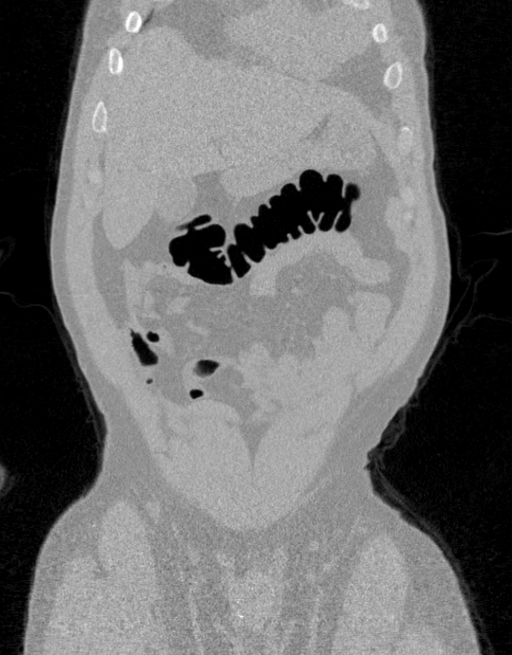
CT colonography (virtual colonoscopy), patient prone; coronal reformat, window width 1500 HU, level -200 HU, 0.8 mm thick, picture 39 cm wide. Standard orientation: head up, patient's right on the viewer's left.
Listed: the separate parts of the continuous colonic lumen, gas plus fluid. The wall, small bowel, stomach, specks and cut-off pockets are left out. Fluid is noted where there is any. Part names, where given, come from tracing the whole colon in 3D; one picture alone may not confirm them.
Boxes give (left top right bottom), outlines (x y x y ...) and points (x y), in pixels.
Colon lumen: 2 pieces.
Transverse colon, on the patient's right, at outline (201 216 207 216 209 219 193 225 195 231 208 228 210 225 218 225 224 233 222 243 219 246 209 247 208 250 220 251 215 256 218 259 224 257 223 264 229 268 230 273 228 283 210 283 192 275 189 272 190 261 188 259 183 265 177 265 170 252 172 240 186 235 189 231 187 225): 2.1 cm wide. Transverse colon, on the patient's left, at outline (306 170 317 172 323 182 329 176 338 176 343 199 349 185 356 188 357 196 348 206 347 227 336 228 342 210 336 213 327 230 319 225 325 213 321 211 315 219 308 210 306 215 314 226 312 232 305 232 298 224 298 236 294 238 288 232 287 239 272 248 263 243 258 261 241 251 249 267 239 276 228 253 230 245 237 244 236 226 244 224 252 229 252 217 259 216 260 206 270 208 271 198 280 196 287 184 300 192 300 177): 2.6 cm wide.